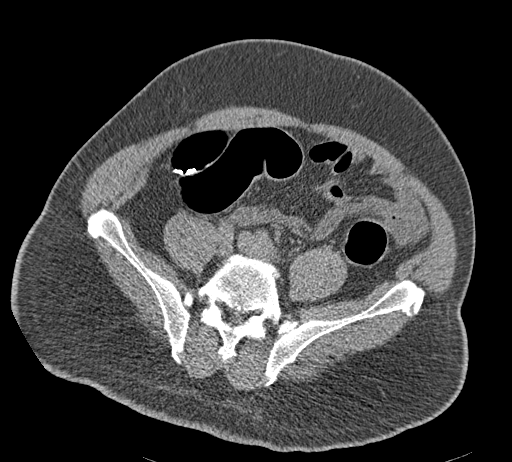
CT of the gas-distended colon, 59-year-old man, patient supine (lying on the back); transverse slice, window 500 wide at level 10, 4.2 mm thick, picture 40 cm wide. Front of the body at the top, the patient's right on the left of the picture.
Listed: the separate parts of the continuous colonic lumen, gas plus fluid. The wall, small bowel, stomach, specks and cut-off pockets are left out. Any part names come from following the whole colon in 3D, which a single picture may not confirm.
Boxes give (left top right bottom), outlines (x y x y ...) and points (x y), in pixels.
Level: about 3 cm below the iliac crests. The open lumen of the colon shows in 3 places.
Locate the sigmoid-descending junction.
On the patient's left, (346 222 385 262), 2.7 cm wide, no fluid.
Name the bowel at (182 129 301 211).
Sigmoid colon, 3.2 cm wide, no fluid.
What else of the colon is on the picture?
Cecum, on the patient's right, outline (210 132 218 132 224 136 225 142 220 151 193 173 180 174 176 172 173 159 184 141 196 135), 2.4 cm wide, about 5% fluid, tagged (1200 HU), up to 6 mm deep, fluid at (174 167 196 174).